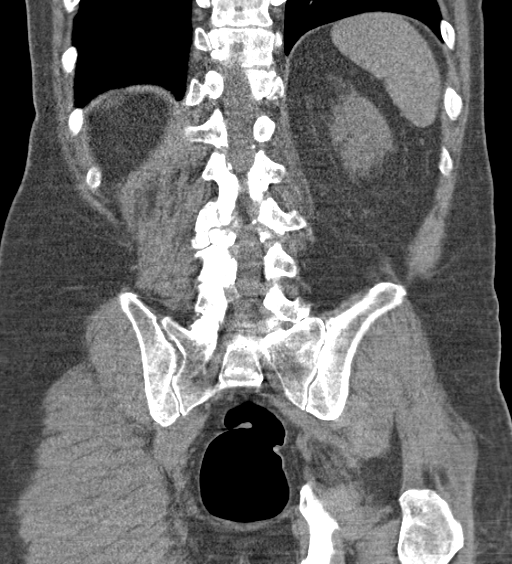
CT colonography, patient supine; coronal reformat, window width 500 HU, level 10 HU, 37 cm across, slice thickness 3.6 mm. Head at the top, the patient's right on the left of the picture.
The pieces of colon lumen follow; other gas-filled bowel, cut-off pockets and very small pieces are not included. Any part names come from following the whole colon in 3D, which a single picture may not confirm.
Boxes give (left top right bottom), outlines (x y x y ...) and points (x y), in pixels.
One piece of colon lumen.
Rectum near the sigmoid colon, near the midline, at (201 406 287 520): 5.8 cm wide, gas-filled, no fluid.